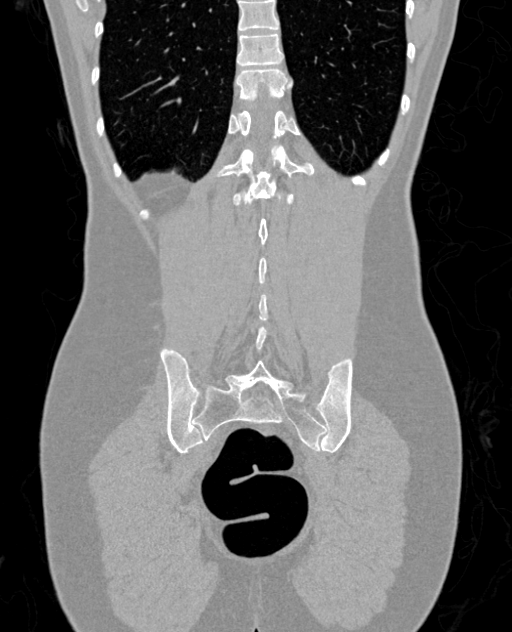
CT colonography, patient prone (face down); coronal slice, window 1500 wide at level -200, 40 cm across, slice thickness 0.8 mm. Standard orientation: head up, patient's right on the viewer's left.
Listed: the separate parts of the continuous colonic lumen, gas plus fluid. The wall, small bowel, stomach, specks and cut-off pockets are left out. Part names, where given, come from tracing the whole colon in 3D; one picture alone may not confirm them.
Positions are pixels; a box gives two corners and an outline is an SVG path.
The open lumen of the colon shows in one place.
1. Stretch from the rectum to the sigmoid colon, across the midline: x1=202 y1=429 x2=307 y2=556; 3.3 cm wide; gas only.